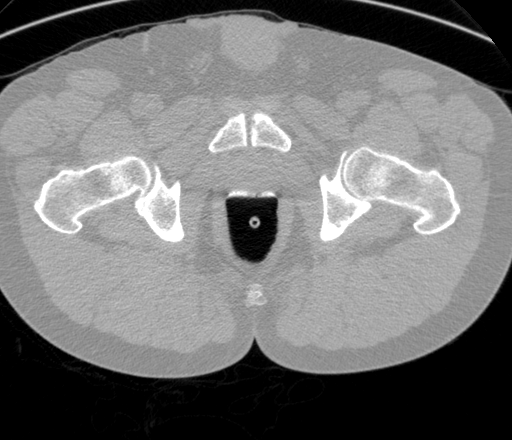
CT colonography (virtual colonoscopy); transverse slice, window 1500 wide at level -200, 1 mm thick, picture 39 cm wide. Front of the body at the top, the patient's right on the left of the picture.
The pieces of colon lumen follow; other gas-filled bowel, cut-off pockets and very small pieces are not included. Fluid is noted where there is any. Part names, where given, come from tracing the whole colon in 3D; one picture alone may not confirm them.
Pixels: a box is [left, top, right, bottom], an outline [x, y, x, y, ...], a point [x, y].
The fluid lies against the front wall of the bowel, so the patient is prone (face down).
Height: about 16 cm below the top of the iliac crests. Colon lumen: one piece.
| Part | Side | Place | Width | Content |
| --- | --- | --- | --- | --- |
| rectum | near the midline | [227, 188, 276, 260] | 3.3 cm | fluid fills about 15%, tagged bright, near 240 HU, up to 11 mm deep, fluid at [228, 188, 273, 201] |
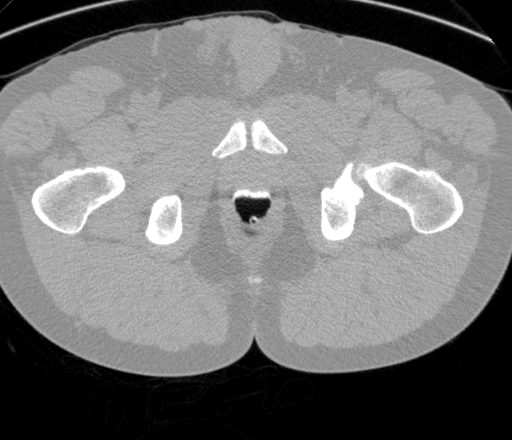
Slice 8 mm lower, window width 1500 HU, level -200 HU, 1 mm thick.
Colon lumen: one piece.
| Part | Side | Place | Width | Content |
| --- | --- | --- | --- | --- |
| rectum | near the midline | outline [244, 187, 258, 188, 259, 190, 264, 192, 266, 194, 266, 197, 262, 200, 268, 203, 268, 206, 265, 208, 264, 211, 259, 213, 261, 214, 251, 213, 247, 221, 243, 219, 240, 212, 237, 209, 241, 208, 237, 206, 238, 204, 247, 205, 247, 207, 249, 206, 249, 204, 251, 204, 249, 206, 252, 207, 254, 205, 257, 205, 258, 203, 256, 201, 254, 203, 253, 201, 244, 202, 244, 199, 240, 197, 239, 192] | 1.3 cm | 50% of it is fluid, tagged (500 HU), up to 11 mm deep, fluid at [239, 187, 266, 201] |